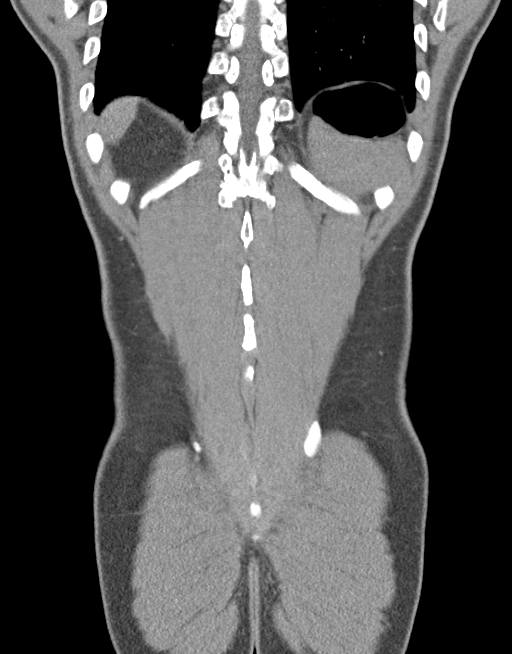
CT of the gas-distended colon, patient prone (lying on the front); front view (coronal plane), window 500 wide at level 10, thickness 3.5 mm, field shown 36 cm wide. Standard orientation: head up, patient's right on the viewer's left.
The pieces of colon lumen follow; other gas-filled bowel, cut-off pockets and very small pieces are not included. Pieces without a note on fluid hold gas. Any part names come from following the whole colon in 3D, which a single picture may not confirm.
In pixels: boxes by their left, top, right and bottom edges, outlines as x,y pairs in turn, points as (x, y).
One piece of colon lumen.
1. Colon, on the patient's left: (l=315, t=85, r=402, b=134); 3.3 cm wide.